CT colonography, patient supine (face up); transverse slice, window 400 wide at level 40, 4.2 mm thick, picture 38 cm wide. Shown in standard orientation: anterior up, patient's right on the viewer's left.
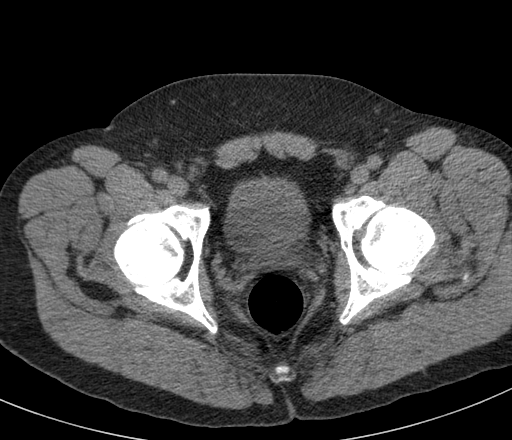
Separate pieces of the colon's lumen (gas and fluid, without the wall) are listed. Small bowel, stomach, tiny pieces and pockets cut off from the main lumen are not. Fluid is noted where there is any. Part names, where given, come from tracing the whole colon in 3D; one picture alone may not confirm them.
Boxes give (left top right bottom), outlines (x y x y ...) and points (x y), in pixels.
Height: about 14 cm below the top of the iliac crests. Colon lumen: one piece.
Rectum, near the midline, at (250 278 301 331): 3.6 cm wide.